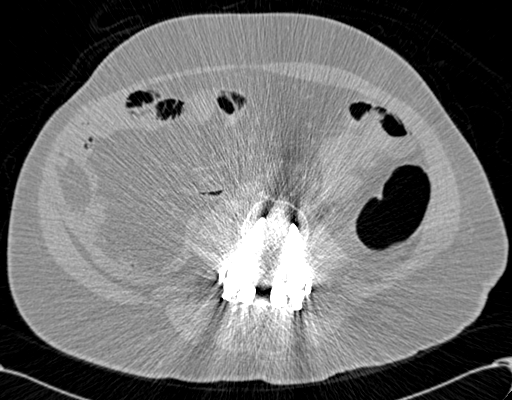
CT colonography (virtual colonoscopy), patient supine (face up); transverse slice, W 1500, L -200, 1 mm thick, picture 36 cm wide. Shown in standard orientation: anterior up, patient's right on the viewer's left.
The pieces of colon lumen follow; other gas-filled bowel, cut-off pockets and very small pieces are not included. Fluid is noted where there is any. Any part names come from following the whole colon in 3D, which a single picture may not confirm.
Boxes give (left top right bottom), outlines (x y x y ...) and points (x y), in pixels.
Level: about 2 cm above the top of the iliac crests. The open lumen of the colon shows in one place.
1. Descending colon, on the patient's left: outline (408 165 420 168 429 184 422 217 404 239 383 248 369 247 357 231 358 218 369 201 375 198 378 202 384 198 385 184 395 170); 3.2 cm wide.